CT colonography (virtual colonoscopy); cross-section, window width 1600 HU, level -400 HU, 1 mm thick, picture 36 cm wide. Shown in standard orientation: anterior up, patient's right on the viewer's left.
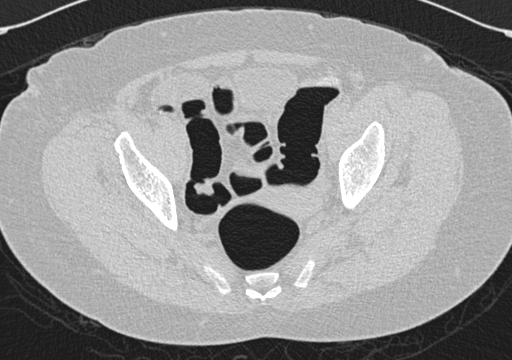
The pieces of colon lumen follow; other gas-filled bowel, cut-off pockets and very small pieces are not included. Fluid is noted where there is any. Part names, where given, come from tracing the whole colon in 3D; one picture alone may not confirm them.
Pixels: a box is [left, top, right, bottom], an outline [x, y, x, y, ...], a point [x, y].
The fluid lies against the front wall of the bowel, so the patient is prone (face down).
Level: about 8 cm below the iliac crests. 2 separate pieces of colon lumen.
Rectum, near the midline, at [219, 205, 298, 269]: 4.3 cm wide. Sigmoid colon, on the patient's left, at outline [328, 75, 337, 79, 338, 92, 323, 105, 320, 133, 314, 144, 316, 153, 310, 153, 319, 163, 315, 176, 303, 184, 268, 182, 266, 173, 270, 167, 284, 168, 281, 160, 286, 155, 280, 148, 285, 147, 286, 142, 279, 139, 278, 123, 286, 104, 305, 79]: 2.9 cm wide, about 10% fluid, not tagged, about 100 HU, up to 11 mm deep, fluid at [300, 75, 338, 89].